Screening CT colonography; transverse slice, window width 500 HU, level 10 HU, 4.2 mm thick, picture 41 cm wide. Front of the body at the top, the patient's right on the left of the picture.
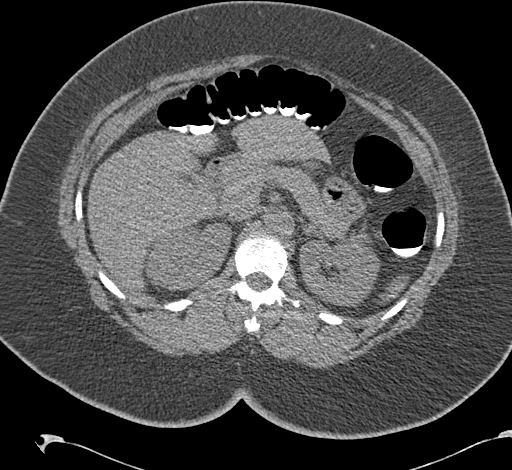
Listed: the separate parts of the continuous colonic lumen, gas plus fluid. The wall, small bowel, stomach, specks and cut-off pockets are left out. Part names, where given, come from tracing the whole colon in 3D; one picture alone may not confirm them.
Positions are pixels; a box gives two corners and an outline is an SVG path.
Position: supine (lying on the back), as the fluid layers on the back side.
Level: about 12 cm above the top of the iliac crests. Colon lumen: 3 pieces.
1. Colon, across the midline: outline M269 66L284 73L293 70L323 80L329 85V95L334 91L340 94L342 107L318 129L308 122L314 116L310 111L304 118L283 114L280 98L275 102L278 109L273 112L251 114L244 103L243 117L239 119L227 105L228 120L224 123L220 122L223 116L208 110L206 116L212 128L203 133L169 128L159 117L162 105L174 100L187 103L189 93L197 86L203 88L205 104L212 106L209 87L219 94V78L232 73L239 81L241 72L247 70L257 79Z; 3.2 cm wide; 10% of it is fluid, tagged bright, near 900 HU, up to 10 mm deep, fluid at x1=250 y1=103 x2=278 y2=114, x1=281 y1=105 x2=309 y2=118, x1=234 y1=114 x2=243 y2=119, x1=220 y1=119 x2=228 y2=123 and x1=173 y1=122 x2=212 y2=133.
2. Colon, on the patient's left: x1=354 y1=136 x2=411 y2=191; 3.4 cm wide; fluid fills about 5%, tagged (590 HU), fluid at x1=371 y1=182 x2=392 y2=191.
3. Colon, on the patient's left: x1=383 y1=213 x2=424 y2=256; 2.8 cm wide; fluid fills about 15%, tagged (840 HU), up to 10 mm deep, fluid at x1=392 y1=245 x2=420 y2=256.